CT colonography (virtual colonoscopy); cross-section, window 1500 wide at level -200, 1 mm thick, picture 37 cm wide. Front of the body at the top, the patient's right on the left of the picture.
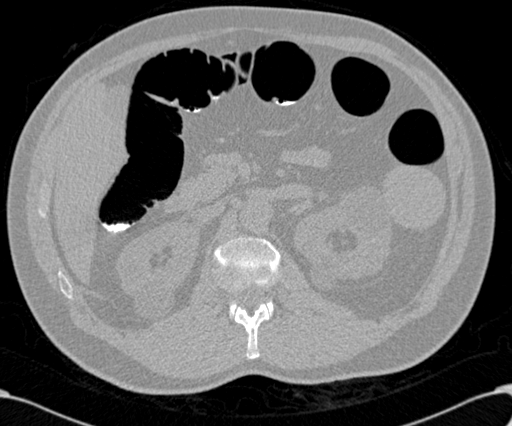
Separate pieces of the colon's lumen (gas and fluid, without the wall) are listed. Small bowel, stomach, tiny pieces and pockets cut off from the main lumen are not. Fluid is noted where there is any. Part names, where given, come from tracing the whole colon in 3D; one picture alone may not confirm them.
Boxes give (left top right bottom), outlines (x y x y ...) and points (x y), in pixels.
Patient supine: fluid settles along the posterior wall.
The slice lies about 9 cm above the iliac crests. The open lumen of the colon shows in 5 places.
| Part | Side | Place | Width | Content |
| --- | --- | --- | --- | --- |
| transverse colon running into the hepatic flexure | on the patient's right | outline (181 49 188 49 191 54 194 50 202 52 208 64 210 56 214 57 223 72 228 65 233 81 217 94 208 88 209 102 198 112 187 111 177 97 170 100 143 91 156 102 177 109 181 127 175 135 182 142 182 164 176 184 166 197 151 198 149 206 141 203 145 211 140 217 131 219 130 225 122 230 110 231 103 225 100 208 131 156 126 130 135 78 150 59 161 53 166 57 168 51) | 3.8 cm | a little fluid, contrast-tagged, about 860 HU, up to 9 mm deep, fluid at (189 107 201 112) and (103 221 130 232) |
| transverse colon | near the midline | (240 53 250 71) | 0.7 cm | gas |
| transverse colon | near the midline | (252 42 314 105) | 3.9 cm | a little fluid, tagged bright, near 640 HU, up to 4 mm deep, fluid at (277 100 295 105) |
| transverse colon | on the patient's left | (332 57 389 115) | 3.7 cm | gas |
| descending colon | on the patient's left | (389 109 443 164) | 3.7 cm | gas |